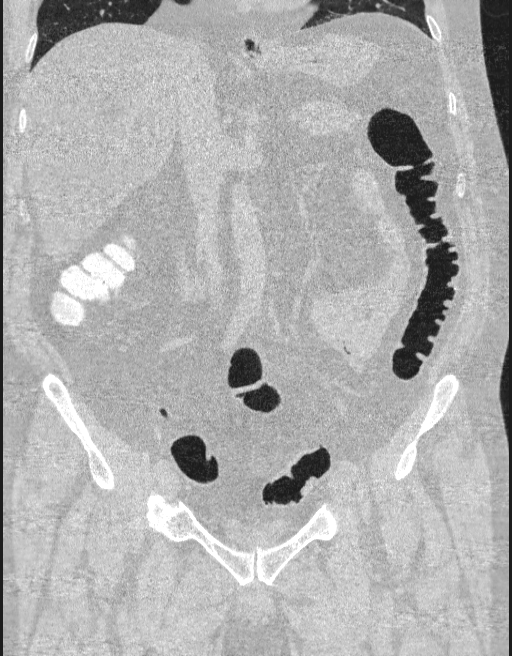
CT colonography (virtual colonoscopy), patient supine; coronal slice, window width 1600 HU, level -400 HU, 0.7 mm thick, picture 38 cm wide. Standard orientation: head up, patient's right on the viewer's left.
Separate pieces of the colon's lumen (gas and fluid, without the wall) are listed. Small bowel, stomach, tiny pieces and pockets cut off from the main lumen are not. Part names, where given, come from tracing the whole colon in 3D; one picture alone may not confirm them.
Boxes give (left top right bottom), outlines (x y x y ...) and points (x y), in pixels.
6 separate pieces of colon lumen.
1. Colonic loop, on the patient's right: (52 292 84 324); 1.8 cm wide; fluid-filled, almost no gas, tagged (350 HU).
2. Colonic loop, on the patient's right: outline (125 239 133 241 133 247 129 250 134 256 134 267 123 273 117 290 106 288 106 299 102 300 94 297 81 298 68 288 66 275 69 271 80 270 84 260 90 257 106 260 103 255 105 245 125 246 127 244); 2.5 cm wide; fluid-filled, almost no gas, tagged bright, near 430 HU.
3. Colonic loop, on the patient's right: outline (192 436 199 438 203 443 204 460 207 461 205 463 207 464 212 457 216 462 216 476 207 479 205 482 199 479 198 481 187 475 179 467 172 454 171 447 177 440); 2.3 cm wide; no fluid.
4. Colonic loop, on the patient's left: outline (320 448 324 448 329 456 327 469 319 476 309 475 304 480 298 491 300 498 297 501 292 499 289 501 288 499 283 503 274 499 270 502 263 499 263 492 268 484 271 486 276 480 284 476 294 479 293 466 297 466 302 457 310 455); 1.7 cm wide; filled with gas.
5. Colonic loop, on the patient's left: outline (383 109 409 117 431 153 421 164 430 164 431 168 419 179 431 181 436 186 433 195 425 199 434 202 428 216 439 218 446 231 438 241 428 241 419 231 426 225 417 223 406 201 407 196 396 187 397 172 409 171 414 166 410 163 392 165 372 146 368 133 370 122); 3.5 cm wide; gas only.
6. Colonic loop, on the patient's left: outline (441 243 449 245 446 249 448 254 456 255 450 261 457 265 456 273 450 276 444 287 452 288 453 293 449 295 451 299 442 301 447 308 441 310 443 319 433 320 438 325 437 331 426 337 432 345 429 352 426 355 420 351 414 353 421 362 417 371 411 377 399 377 393 368 393 356 406 346 402 338 409 320 418 309 418 300 427 283 427 249 433 249); 1.8 cm wide; filled with gas.